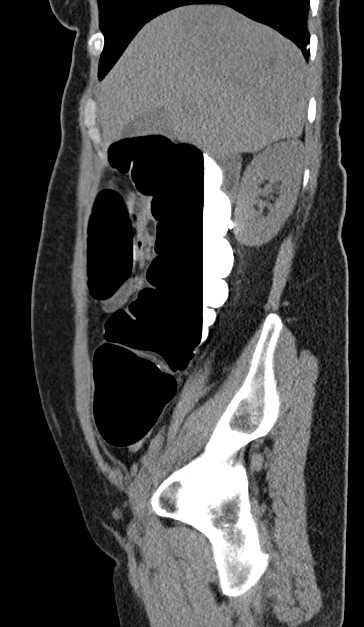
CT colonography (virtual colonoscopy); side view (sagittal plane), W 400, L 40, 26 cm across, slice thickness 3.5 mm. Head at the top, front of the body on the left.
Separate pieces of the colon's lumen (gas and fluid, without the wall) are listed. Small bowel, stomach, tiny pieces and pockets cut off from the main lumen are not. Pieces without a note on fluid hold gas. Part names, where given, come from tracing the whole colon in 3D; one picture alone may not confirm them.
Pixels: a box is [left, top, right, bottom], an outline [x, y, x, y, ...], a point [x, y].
Patient supine (face up): fluid settles along the back wall.
The plane lies 7 cm right of the midline. 3 separate pieces of colon lumen.
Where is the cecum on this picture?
[94, 345, 174, 445], 4.9 cm wide.
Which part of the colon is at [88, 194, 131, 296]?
Transverse colon near the hepatic flexure, 3.1 cm wide.
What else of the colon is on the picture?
Ascending colon near the cecum, outline [154, 137, 192, 146, 216, 164, 233, 224, 222, 236, 232, 255, 221, 278, 226, 298, 207, 307, 214, 319, 182, 367, 172, 367, 157, 350, 106, 337, 114, 314, 121, 311, 136, 322, 130, 306, 143, 290, 160, 289, 148, 279, 164, 255, 156, 250, 164, 220, 153, 213, 155, 194, 137, 187, 132, 155, 126, 170, 109, 157, 118, 143], 4.8 cm wide, 25% of it is fluid, contrast-tagged, about 1090 HU, up to 25 mm deep, fluid at [198, 153, 233, 343].